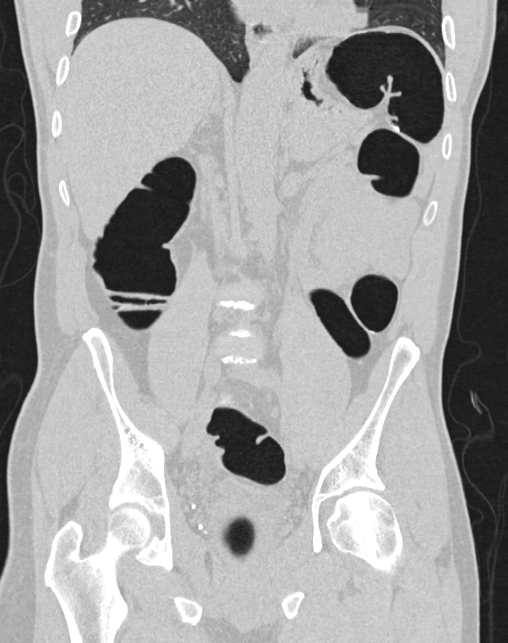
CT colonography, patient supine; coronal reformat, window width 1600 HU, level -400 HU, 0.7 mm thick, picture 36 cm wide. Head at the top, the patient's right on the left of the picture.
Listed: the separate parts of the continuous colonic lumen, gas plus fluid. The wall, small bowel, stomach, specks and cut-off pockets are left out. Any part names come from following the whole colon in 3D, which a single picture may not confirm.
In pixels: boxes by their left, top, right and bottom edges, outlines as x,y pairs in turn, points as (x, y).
The open lumen of the colon shows in 8 places.
Stretch from the right colic (hepatic) flexure to the upper cecum or lowest ascending colon, on the patient's right, at outline (174,157,190,165,195,179,184,220,160,246,168,250,173,265,173,290,167,295,108,288,94,268,98,241,131,191,152,189,142,182,145,175,152,173,158,163): 4.6 cm wide, gas-filled, no fluid. Cecum near the ascending colon, on the patient's right, at (l=111, t=296, r=144, b=303): 0.4 cm wide, gas-filled, no fluid. Cecum near the ascending colon, on the patient's right, at (l=119, t=311, r=159, b=328): 1.2 cm wide, no fluid. Sigmoid colon, near the midline, at outline (216,409,234,410,262,427,265,431,254,439,256,445,270,437,280,447,284,472,276,482,261,483,225,466,225,448,216,444,220,435,207,430): 2.7 cm wide, gas only. Rectum, near the midline, at (l=228, t=520, r=251, b=552): 1.5 cm wide, gas-filled, no fluid. Descending colon running into the splenic flexure, on the patient's left, at outline (372,32,411,36,433,58,440,74,443,111,439,129,429,140,415,139,393,122,399,118,389,113,390,100,400,97,402,91,392,91,394,79,390,73,386,75,386,89,385,83,378,86,383,94,378,103,360,107,342,93,326,71,336,47,351,36): 3.9 cm wide, gas only. Descending colon, on the patient's left, at (l=351, t=275, r=396, b=331): 3.1 cm wide, gas-filled, no fluid. Descending colon, on the patient's left, at (l=358, t=130, r=418, b=196): 3.1 cm wide, gas-filled, no fluid.